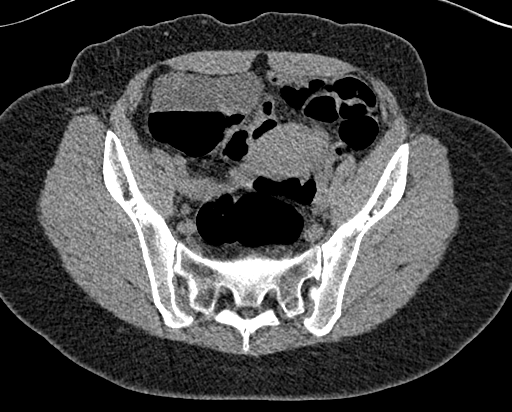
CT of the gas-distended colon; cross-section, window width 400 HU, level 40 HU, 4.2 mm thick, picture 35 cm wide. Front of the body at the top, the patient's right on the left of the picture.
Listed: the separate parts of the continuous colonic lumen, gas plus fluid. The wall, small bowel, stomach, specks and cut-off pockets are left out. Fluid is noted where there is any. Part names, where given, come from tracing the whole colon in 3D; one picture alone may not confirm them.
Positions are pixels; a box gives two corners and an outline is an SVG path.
Position: prone (face down), as the fluid layers on the front side.
Level: about 6 cm below the top of the iliac crests. The open lumen of the colon shows in 2 places.
1. Colon, on the patient's right: x1=150 y1=92 x2=222 y2=154; 3.3 cm wide; 35% of it is fluid, untagged (40 HU), up to 14 mm deep, fluid at x1=151 y1=92 x2=221 y2=112.
2. Colon, across the midline: x1=197 y1=196 x2=300 y2=243; 3.1 cm wide.
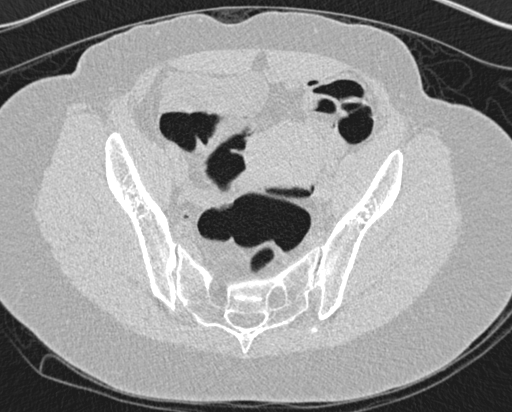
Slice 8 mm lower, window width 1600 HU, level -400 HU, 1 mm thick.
Colon lumen: 4 pieces.
1. Colon, on the patient's right: x1=160 y1=100 x2=216 y2=150; 2.7 cm wide; fluid fills about 25%, untagged (40 HU), up to 10 mm deep, fluid at x1=162 y1=100 x2=208 y2=113.
2. Colon, across the midline: x1=198 y1=194 x2=309 y2=250; 3.3 cm wide.
3. Colon, near the midline: outline M237 135H244L242 138L244 147H230L228 149L231 154H237L242 158L244 168L225 185L221 186L208 174V160L222 144Z; 2.1 cm wide.
4. Colon, near the midline: x1=252 y1=250 x2=272 y2=268; 0.8 cm wide.
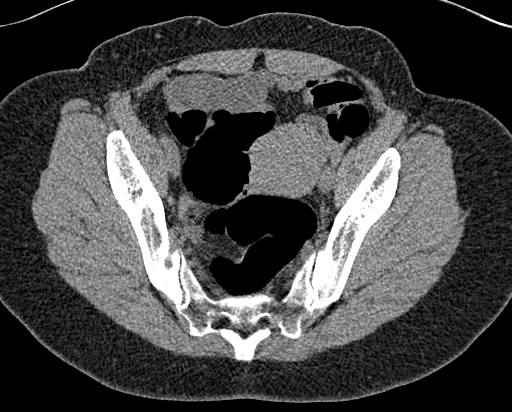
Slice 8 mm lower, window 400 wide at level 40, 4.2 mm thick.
4 separate pieces of colon lumen.
1. Colon, on the patient's right: outline M196 112L203 114V123L200 127V131H191L189 133L190 141L188 144H186L182 142L180 139L183 131L181 129L178 130V123L185 122L186 113Z; 1.2 cm wide.
2. Colon, near the midline: outline M258 103L270 106L267 112L272 114V121L247 148L239 150L247 158L246 181L227 200L205 199L189 186L185 175L192 151L222 122L215 117L218 112L235 118L259 114L253 109Z; 4.0 cm wide; under 5% fluid, untagged (50 HU), up to 8 mm deep, fluid at x1=253 y1=103 x2=271 y2=113.
3. Colon, on the patient's right: x1=208 y1=212 x2=223 y2=227; 0.8 cm wide.
4. Colon, near the midline: outline M251 198L301 204L313 213L315 226L293 255L260 285L233 290L219 278L215 265L223 261L230 267L240 266L253 246L263 240L273 243L276 237L272 228L246 241L229 233L228 211Z; 2.8 cm wide.